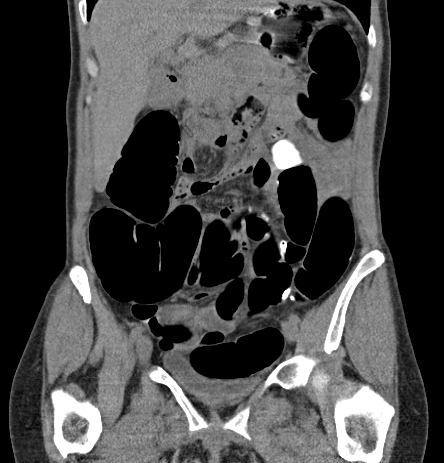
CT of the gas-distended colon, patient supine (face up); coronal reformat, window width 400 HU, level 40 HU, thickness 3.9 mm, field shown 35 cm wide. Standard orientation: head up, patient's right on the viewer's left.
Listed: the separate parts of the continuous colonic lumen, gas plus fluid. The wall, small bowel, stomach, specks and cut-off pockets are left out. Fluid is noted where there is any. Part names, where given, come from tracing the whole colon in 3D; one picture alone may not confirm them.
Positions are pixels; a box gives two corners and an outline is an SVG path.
13 separate pieces of colon lumen.
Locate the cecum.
Stretch from the ascending colon to the cecum, on the patient's right, x1=91 y1=207 x2=200 y2=301, 4.1 cm wide; near the midline, outline M214 225L223 232V247L233 246V251L226 260L230 261L239 256L241 265L236 274L222 281L209 283L203 281L206 268L204 263V245L208 232Z, 1.9 cm wide.
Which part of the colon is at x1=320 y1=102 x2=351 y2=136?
Descending colon, 2.1 cm wide.
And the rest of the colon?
Transverse colon running into the right colic (hepatic) flexure, on the patient's right, x1=107 y1=113 x2=178 y2=221, 3.9 cm wide.
Sigmoid colon, near the midline, outline M267 329L276 330L280 334L282 345L275 358L259 369L244 375L217 378L201 372L193 363V354L198 349L231 343L236 349L239 339Z, 2.7 cm wide.
Sigmoid colon, near the midline, outline M235 284H238L239 286L241 293L240 299L235 305L234 310L229 315V317L224 318L219 311L218 305L231 287Z, 1.3 cm wide.
Sigmoid colon, near the midline, x1=247 y1=218 x2=264 y2=238, 1.3 cm wide.
Sigmoid colon, on the patient's left, outline M266 245L274 251L277 257L275 261L284 264L289 269V278L276 301L254 308L250 302L251 285L255 280L264 281L268 278L266 274H258L256 266V258Z, 1.8 cm wide, gas, with bright residue at its wall.
Transverse colon, on the patient's left, x1=273 y1=141 x2=300 y2=168, 1.9 cm wide, fluid-filled, almost no gas, tagged bright, near 1180 HU.
Transverse colon, on the patient's left, x1=279 y1=167 x2=315 y2=244, 2.8 cm wide.
Transverse colon, on the patient's left, x1=287 y1=245 x2=303 y2=260, 1.1 cm wide, gas, with bright residue at its wall.
Junction of the sigmoid and descending colon, on the patient's left, outline M331 201L342 203L348 212L352 245L340 275L317 294L308 296L298 288L297 277L301 270L310 274L305 260L323 208Z, 3.1 cm wide.
Splenic flexure running into the transverse colon, on the patient's left, outline M328 28L341 29L349 37L357 59V78L347 92L326 103L318 114L309 115L303 110L301 100L308 101L311 97L309 83L312 76L324 77L310 64V48L316 37Z, 3.5 cm wide.